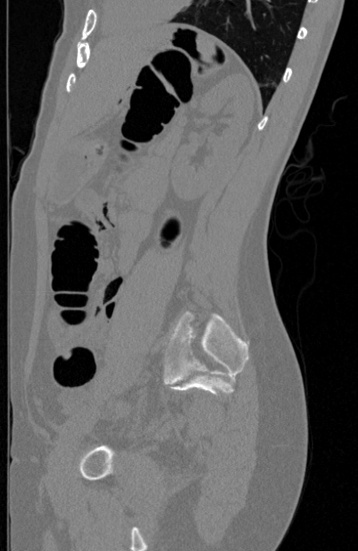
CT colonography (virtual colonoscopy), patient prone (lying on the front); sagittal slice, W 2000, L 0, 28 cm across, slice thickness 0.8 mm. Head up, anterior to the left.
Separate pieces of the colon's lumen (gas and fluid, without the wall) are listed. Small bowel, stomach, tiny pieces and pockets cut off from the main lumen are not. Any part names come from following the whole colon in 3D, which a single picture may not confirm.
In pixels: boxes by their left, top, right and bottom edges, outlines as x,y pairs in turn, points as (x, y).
The plane lies 5 cm left of the midline. 8 separate pieces of colon lumen.
Transverse colon at (l=52, t=222, r=97, b=291): 3.3 cm wide, no fluid. Sigmoid colon at (l=54, t=347, r=95, b=386): 2.3 cm wide, no fluid. Transverse colon at (l=55, t=294, r=86, b=306): 0.9 cm wide, gas-filled, no fluid. Transverse colon at (l=62, t=310, r=84, b=324): 1.1 cm wide, gas only. Transverse colon near the left colic (splenic) flexure at outline (147,66,165,91,179,103,177,107,173,107,170,119,166,123,160,123,162,128,159,132,154,133,148,140,137,141,124,136,122,126,131,108,134,90,143,87,136,83,142,69): 3.1 cm wide, gas-filled, no fluid. Transverse colon at (l=122, t=140, r=134, b=150): 0.6 cm wide, no fluid. Left colic (splenic) flexure at outline (172,50,182,53,189,62,189,79,192,86,190,97,186,101,183,101,179,97,173,85,160,70,155,68,152,62,154,57,159,53): 2.3 cm wide, no fluid. Descending colon at (l=162, t=220, r=178, b=240): 1.1 cm wide, gas only.